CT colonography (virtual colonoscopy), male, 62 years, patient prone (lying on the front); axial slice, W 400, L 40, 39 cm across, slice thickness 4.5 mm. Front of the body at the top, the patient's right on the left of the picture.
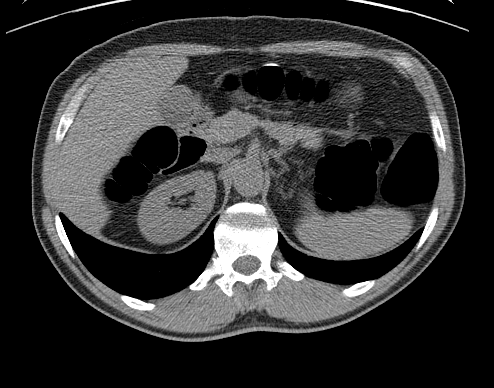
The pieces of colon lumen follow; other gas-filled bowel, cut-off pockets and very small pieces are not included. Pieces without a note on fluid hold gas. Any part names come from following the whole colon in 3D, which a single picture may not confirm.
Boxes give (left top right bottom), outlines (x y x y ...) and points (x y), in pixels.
Height: about 14 cm above the iliac crests. Colon lumen: 8 pieces.
Colon, on the patient's right, at (111 182 128 199): 0.9 cm wide. Colon, on the patient's right, at outline (118 171 121 171 138 181 144 183 145 188 139 193 131 192 115 178 115 175): 1.1 cm wide. Colon, on the patient's right, at outline (125 158 131 158 137 162 150 173 150 178 145 180 134 173 124 169 122 167 122 163): 1.0 cm wide. Colon, on the patient's right, at outline (158 128 168 129 173 134 176 151 171 162 164 166 157 164 148 157 148 161 157 169 154 172 134 153 135 150 141 151 139 143 142 138): 2.5 cm wide. Colon, near the midline, at (258 67 282 97): 1.8 cm wide. Colon, on the patient's left, at (287 73 299 95): 0.9 cm wide. Colon, on the patient's left, at (317 145 376 205): 3.2 cm wide. Colon, on the patient's left, at (383 135 436 202): 3.5 cm wide.
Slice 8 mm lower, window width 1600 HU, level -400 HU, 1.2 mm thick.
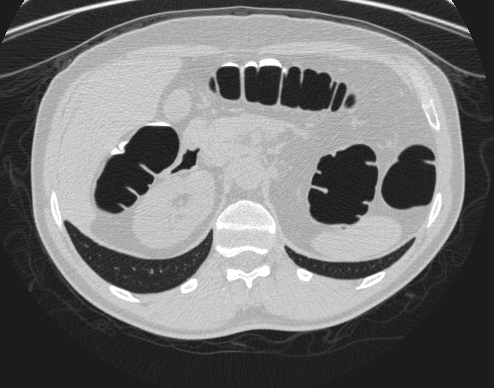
Colon lumen: 7 pieces.
Colon, on the patient's right, at outline (147 126 169 127 175 132 178 140 175 157 159 172 139 162 138 165 153 178 146 184 147 189 140 194 126 185 124 187 136 197 130 205 118 202 122 209 117 212 100 207 95 192 97 181 114 156 110 151 124 143 121 148 124 154 133 136): 3.2 cm wide, under 5% fluid, contrast-tagged, about 560 HU, up to 10 mm deep, fluid at (110 143 123 155). Colon, near the midline, at (217 62 241 98): 1.7 cm wide, fluid fills about 10%, tagged (540 HU), up to 5 mm deep, fluid at (222 62 237 67). Colon, near the midline, at (244 59 280 104): 2.6 cm wide, 15% of it is fluid, tagged bright, near 920 HU, up to 9 mm deep, fluid at (244 59 280 69). Colon, on the patient's left, at (281 67 335 109): 2.4 cm wide. Colon, on the patient's left, at (308 145 377 223): 3.6 cm wide. Colon, on the patient's left, at (332 83 345 110): 0.6 cm wide. Colon, on the patient's left, at (382 146 434 208): 3.7 cm wide.
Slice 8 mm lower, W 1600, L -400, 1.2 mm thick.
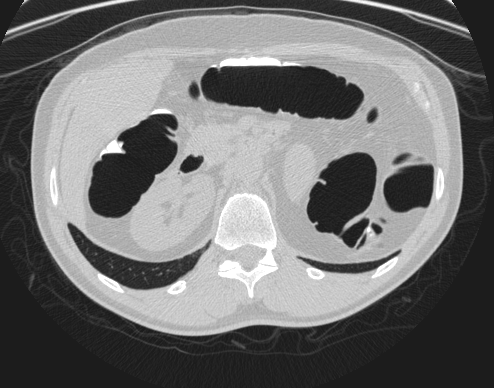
Colon lumen: 5 pieces.
Colon, on the patient's right, at outline (158 109 170 111 176 121 174 129 164 126 170 133 165 136 176 145 172 160 153 175 151 183 124 214 106 216 96 212 90 203 89 190 94 166 102 160 101 156 98 158 101 151 110 142 117 142 125 154 124 141 119 136): 4.0 cm wide, 5% of it is fluid, contrast-tagged, about 980 HU, up to 13 mm deep, fluid at (152 109 170 115) and (99 142 121 157). Colon, on the patient's left, at (201 58 362 118): 3.9 cm wide, 10% of it is fluid, contrast-tagged, about 960 HU, up to 9 mm deep, fluid at (212 58 300 68). Colon, on the patient's left, at (307 153 375 234): 3.7 cm wide. Colon, on the patient's left, at outline (363 219 367 220 367 224 356 239 355 243 352 246 349 246 341 236 350 227): 1.1 cm wide. Colon, on the patient's left, at (384 166 432 211): 3.0 cm wide.